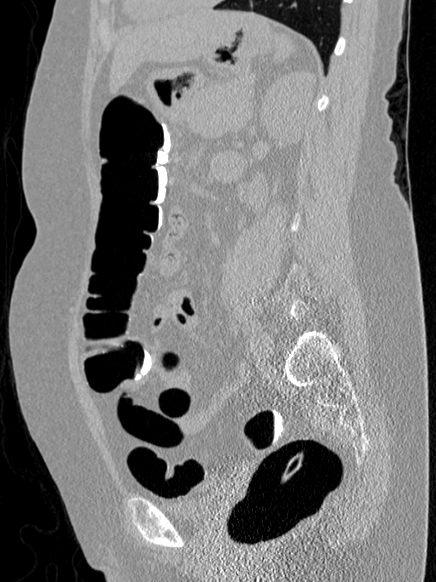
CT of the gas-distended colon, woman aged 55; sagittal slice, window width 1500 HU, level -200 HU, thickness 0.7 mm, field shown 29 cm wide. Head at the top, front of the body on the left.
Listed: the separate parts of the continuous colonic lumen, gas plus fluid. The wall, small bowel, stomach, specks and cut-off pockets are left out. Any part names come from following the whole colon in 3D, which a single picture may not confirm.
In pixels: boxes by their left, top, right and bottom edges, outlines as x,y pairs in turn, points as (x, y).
Patient supine: fluid settles along the posterior wall.
The plane lies 3 cm left of the midline. 5 separate pieces of colon lumen.
| Part | Place | Width | Content |
| --- | --- | --- | --- |
| transverse colon | outline (122,96,148,110,159,125,165,125,170,147,160,166,165,169,166,182,162,201,148,201,157,207,157,226,154,231,142,230,145,235,151,234,153,240,141,250,146,251,144,263,135,276,129,306,119,310,127,315,124,331,93,338,85,334,84,316,107,311,87,307,88,298,102,296,88,289,90,278,96,273,92,271,92,258,103,201,101,171,108,161,100,154,100,132,107,105) | 4.2 cm | 5% of it is fluid, tagged (1380 HU), fluid at outline (162,124,165,125,169,133,170,141,167,159,160,166,164,167,165,169,166,182,164,186,164,195,162,201,160,203,152,203,152,201,154,201,157,197,158,178,156,169,151,166,156,161,155,156,157,154,156,153,158,148,163,145) |
| transverse colon | outline (129,341,138,343,142,349,147,348,151,356,149,370,139,379,126,377,109,391,96,391,87,379,85,361,92,356,122,349) | 2.4 cm | about 15% fluid, tagged (1310 HU), fluid at (l=133, t=348, r=151, b=379) |
| sigmoid colon | outline (138,447,145,447,152,451,165,463,163,477,165,481,174,476,176,466,183,466,190,460,195,461,202,468,202,478,185,494,171,497,159,495,141,484,128,465,128,456) | 2.0 cm | gas-filled, no fluid |
| rectum | outline (298,440,315,441,338,457,338,484,326,493,315,512,299,518,282,534,264,541,262,535,252,543,233,539,228,521,236,504,250,491,249,486,247,490,256,470,272,452) (without the non-lumen island at outline (302,449,304,451,304,460,302,462,303,466,286,483,282,485,280,484,280,475,290,456,294,455,297,451,300,451)) | 3.6 cm | gas, with bright residue at its wall |
| sigmoid colon | (l=245, t=411, r=282, b=448) | 2.0 cm | about 25% fluid, tagged (1060 HU), up to 9 mm deep, fluid at (l=270, t=411, r=282, b=445) |